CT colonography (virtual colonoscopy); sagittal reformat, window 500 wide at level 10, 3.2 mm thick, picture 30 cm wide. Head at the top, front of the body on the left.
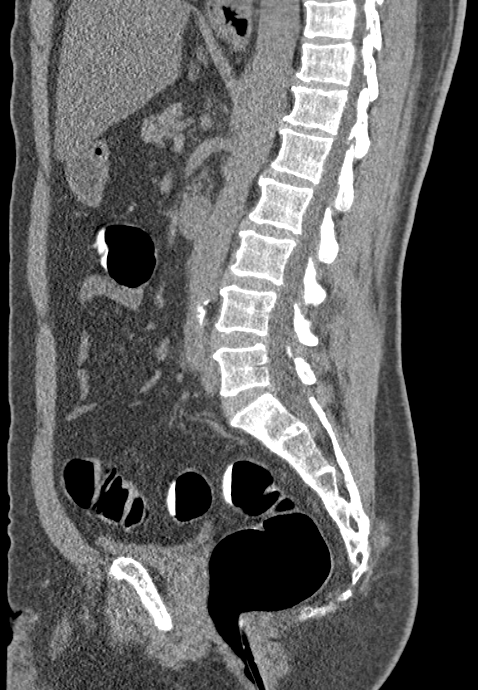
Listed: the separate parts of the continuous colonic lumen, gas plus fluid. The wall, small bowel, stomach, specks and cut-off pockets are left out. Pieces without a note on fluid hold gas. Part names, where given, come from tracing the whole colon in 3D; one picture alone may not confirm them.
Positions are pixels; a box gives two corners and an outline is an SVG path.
Position: prone, as the fluid layers on the front side.
The plane lies in the midline. The open lumen of the colon shows in 8 places.
Sigmoid colon at x1=67 y1=461 x2=92 y2=507: 1.5 cm wide. Transverse colon at x1=99 y1=226 x2=153 y2=286: 3.0 cm wide, fluid fills about 10%, tagged bright, near 470 HU, up to 8 mm deep, fluid at x1=99 y1=231 x2=110 y2=265. Sigmoid colon at outline M118 478L119 489L126 491L125 497L122 501L120 512L118 514V519L106 516L105 510L99 508L100 501L113 487L115 481Z: 1.3 cm wide. Sigmoid colon at x1=127 y1=500 x2=141 y2=524: 0.6 cm wide. Sigmoid colon at x1=168 y1=474 x2=209 y2=519: 2.5 cm wide, 15% of it is fluid, tagged bright, near 650 HU, up to 6 mm deep, fluid at x1=168 y1=480 x2=177 y2=514. Rectum at outline M296 514L310 520L325 545L327 573L309 595L278 609L243 610L242 595L234 618L242 656L225 639L210 612L213 554L222 540L231 535L246 530L265 533L264 523L268 520Z: 4.9 cm wide. Rectosigmoid region at x1=224 y1=463 x2=276 y2=513: 2.5 cm wide, fluid fills about 15%, tagged bright, near 590 HU, up to 7 mm deep, fluid at x1=224 y1=465 x2=234 y2=504. Colonic loop at x1=247 y1=650 x2=260 y2=685: 0.3 cm wide.